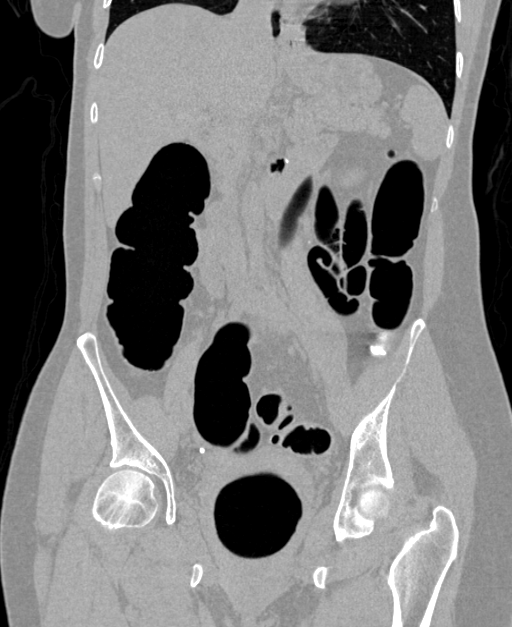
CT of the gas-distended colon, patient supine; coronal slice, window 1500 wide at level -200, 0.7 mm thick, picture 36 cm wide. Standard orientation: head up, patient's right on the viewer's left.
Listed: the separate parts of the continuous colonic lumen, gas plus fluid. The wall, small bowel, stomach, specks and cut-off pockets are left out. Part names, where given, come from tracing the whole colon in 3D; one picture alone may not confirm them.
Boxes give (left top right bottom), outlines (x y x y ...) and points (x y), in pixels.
Colon lumen: 7 pieces.
| Part | Side | Place | Width | Content |
| --- | --- | --- | --- | --- |
| ascending colon near the cecum | on the patient's right | outline (174 143 192 146 202 156 209 191 199 213 187 212 193 219 188 227 194 231 197 252 190 264 182 265 192 279 192 287 177 302 182 307 178 337 162 365 151 370 134 365 124 355 124 346 108 319 108 306 114 299 107 290 114 251 135 250 119 241 117 222 133 205 134 189 154 156) | 5.0 cm | gas-filled, no fluid |
| sigmoid colon near the rectum | on the patient's right | (194 323 250 445) | 3.8 cm | filled with gas |
| rectum | near the midline | (215 475 300 557) | 5.6 cm | gas only |
| sigmoid colon | near the midline | (257 395 279 423) | 1.4 cm | no fluid |
| sigmoid colon | on the patient's left | (283 426 329 453) | 1.5 cm | filled with gas |
| descending colon near the sigmoid colon | on the patient's left | (369 259 411 328) | 2.9 cm | gas-filled, no fluid |
| descending colon | on the patient's left | (371 161 423 255) | 3.4 cm | no fluid |